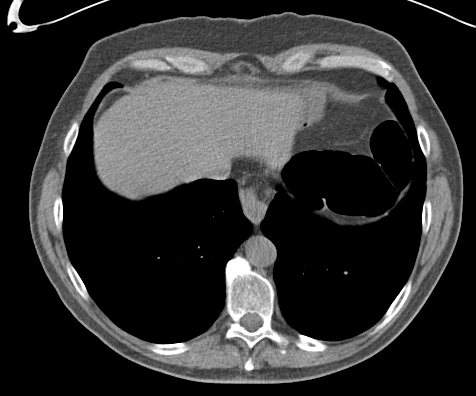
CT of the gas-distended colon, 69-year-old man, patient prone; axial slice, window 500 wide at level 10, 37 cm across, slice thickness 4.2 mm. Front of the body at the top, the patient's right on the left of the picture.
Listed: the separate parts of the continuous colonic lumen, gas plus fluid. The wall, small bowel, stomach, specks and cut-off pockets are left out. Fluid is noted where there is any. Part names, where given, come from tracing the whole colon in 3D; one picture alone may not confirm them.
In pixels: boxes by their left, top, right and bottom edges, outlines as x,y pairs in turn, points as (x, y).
Height: about 20 cm above the iliac crests. Colon lumen: 2 pieces.
| Part | Side | Place | Width |
| --- | --- | --- | --- |
| loop of colon | on the patient's left | (l=284, t=151, r=396, b=214) | 4.5 cm |
| loop of colon | on the patient's left | outline (388,121,393,122,400,131,409,153,407,161,411,165,410,176,400,189,384,169,384,164,375,158,371,146,371,140,377,128) | 2.6 cm |